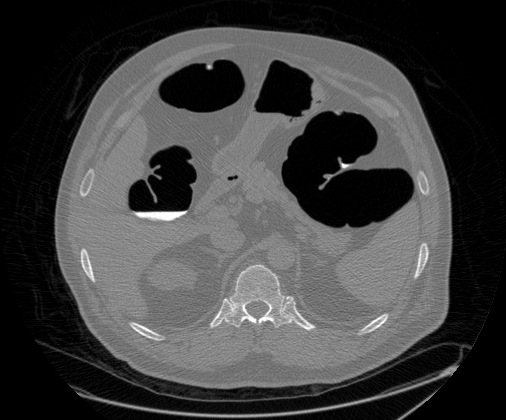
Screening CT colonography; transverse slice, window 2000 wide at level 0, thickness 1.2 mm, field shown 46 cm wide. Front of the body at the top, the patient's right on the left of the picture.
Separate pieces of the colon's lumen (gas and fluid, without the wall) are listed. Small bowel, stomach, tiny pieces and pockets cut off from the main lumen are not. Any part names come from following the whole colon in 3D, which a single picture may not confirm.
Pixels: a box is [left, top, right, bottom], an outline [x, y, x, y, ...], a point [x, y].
The fluid lies against the posterior wall of the bowel, so the patient is supine.
Level: about 18 cm above the top of the iliac crests. The open lumen of the colon shows in 3 places.
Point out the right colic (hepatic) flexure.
On the patient's right, [129, 146, 195, 221], 3.1 cm wide, 15% of it is fluid, tagged (990 HU), up to 11 mm deep, fluid at [132, 210, 186, 221].
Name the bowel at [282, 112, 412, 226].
Splenic flexure running into the transverse colon, 5.0 cm wide, gas-filled; some tagged residue lies along the wall.
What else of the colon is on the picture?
Transverse colon, on the patient's right, [159, 60, 243, 111], 4.0 cm wide, no fluid.
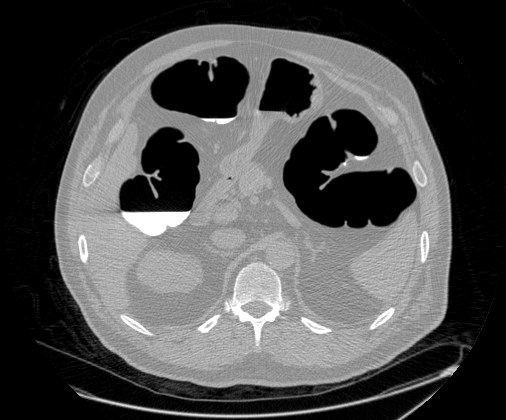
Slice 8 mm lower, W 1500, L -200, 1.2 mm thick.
Colon lumen: 3 pieces.
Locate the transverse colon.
Transverse colon running into the right colic (hepatic) flexure, on the patient's right, [120, 128, 199, 235], 3.6 cm wide, 20% of it is fluid, tagged (1080 HU), up to 24 mm deep, fluid at [122, 210, 189, 235]; on the patient's right, [151, 57, 248, 123], 4.5 cm wide, under 5% fluid, tagged bright, near 1060 HU, up to 6 mm deep, fluid at [209, 117, 232, 123]; splenic flexure running into the transverse colon, on the patient's left, outline [339, 110, 354, 110, 364, 116, 374, 129, 376, 143, 362, 160, 344, 149, 343, 161, 333, 169, 320, 170, 328, 178, 318, 189, 344, 174, 390, 174, 396, 168, 402, 169, 415, 188, 415, 196, 388, 224, 376, 225, 369, 218, 358, 227, 350, 226, 346, 219, 339, 226, 321, 223, 302, 211, 284, 183, 284, 167, 296, 144, 318, 118, 326, 117, 334, 131, 337, 121, 332, 114], 4.5 cm wide, a little fluid, tagged (580 HU), up to 6 mm deep, fluid at [354, 154, 368, 160].
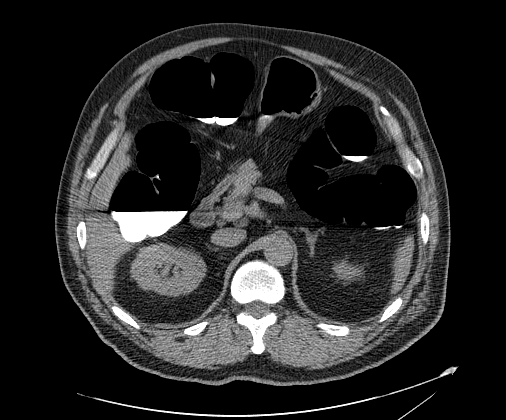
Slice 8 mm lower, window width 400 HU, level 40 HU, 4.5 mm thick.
Colon lumen: 4 pieces.
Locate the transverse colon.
Transverse colon running into the right colic (hepatic) flexure, on the patient's right, outline [163, 122, 182, 128, 188, 135, 186, 143, 196, 149, 196, 186, 185, 213, 176, 223, 162, 234, 130, 241, 112, 212, 112, 201, 129, 173, 147, 178, 154, 194, 160, 195, 154, 181, 162, 181, 160, 173, 150, 175, 139, 166, 138, 154, 143, 149, 138, 137, 148, 127], 4.2 cm wide, 25% of it is fluid, tagged bright, near 1060 HU, up to 30 mm deep, fluid at [112, 209, 185, 241]; on the patient's right, [151, 54, 251, 124], 4.5 cm wide, 5% of it is fluid, contrast-tagged, about 1150 HU, up to 9 mm deep, fluid at [199, 115, 235, 124]; splenic flexure running into the transverse colon, on the patient's left, outline [317, 136, 338, 155, 339, 162, 330, 166, 309, 163, 326, 175, 315, 190, 355, 177, 371, 178, 380, 189, 385, 181, 380, 172, 387, 167, 399, 168, 415, 192, 401, 223, 372, 225, 364, 213, 356, 223, 344, 214, 332, 221, 301, 205, 289, 182, 290, 173, 300, 153], 3.5 cm wide, gas, with bright residue at its wall; on the patient's left, [326, 107, 374, 160], 3.3 cm wide, fluid fills about 5%, contrast-tagged, about 940 HU, up to 6 mm deep, fluid at [345, 155, 366, 160].